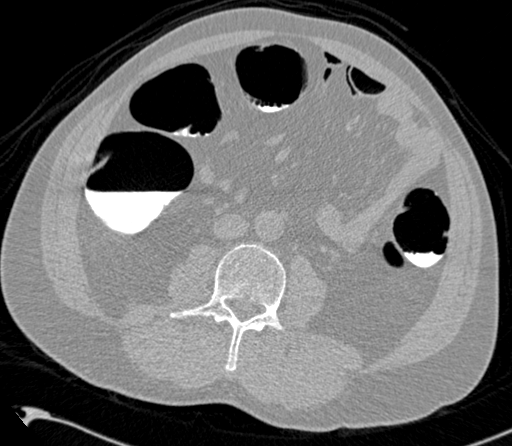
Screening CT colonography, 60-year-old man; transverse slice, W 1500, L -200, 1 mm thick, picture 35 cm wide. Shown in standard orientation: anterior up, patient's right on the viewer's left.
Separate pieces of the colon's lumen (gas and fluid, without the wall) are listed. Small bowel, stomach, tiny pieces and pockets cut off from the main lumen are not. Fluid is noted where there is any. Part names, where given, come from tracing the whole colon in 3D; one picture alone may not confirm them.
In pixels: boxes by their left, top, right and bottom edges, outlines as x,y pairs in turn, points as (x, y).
Position: supine, as the fluid layers on the posterior side.
Height: about 4 cm above the top of the iliac crests. Colon lumen: 5 pieces.
1. Ascending colon, on the patient's right: (l=86, t=132, r=192, b=233); 5.2 cm wide; 35% of it is fluid, tagged (940 HU), up to 32 mm deep, fluid at (l=86, t=187, r=180, b=233).
2. Transverse colon, on the patient's right: (l=130, t=64, r=220, b=137); 4.5 cm wide; a little fluid, tagged bright, near 510 HU, fluid at (l=175, t=128, r=198, b=137).
3. Transverse colon, near the midline: (l=236, t=45, r=302, b=111); 3.7 cm wide; about 5% fluid, tagged (840 HU), up to 6 mm deep, fluid at (l=258, t=103, r=288, b=111).
4. Descending colon, on the patient's left: (l=383, t=242, r=402, b=265); 0.9 cm wide.
5. Descending colon, on the patient's left: (l=393, t=188, r=448, b=267); 3.1 cm wide; fluid fills about 15%, tagged (1040 HU), up to 12 mm deep, fluid at (l=405, t=251, r=441, b=267).